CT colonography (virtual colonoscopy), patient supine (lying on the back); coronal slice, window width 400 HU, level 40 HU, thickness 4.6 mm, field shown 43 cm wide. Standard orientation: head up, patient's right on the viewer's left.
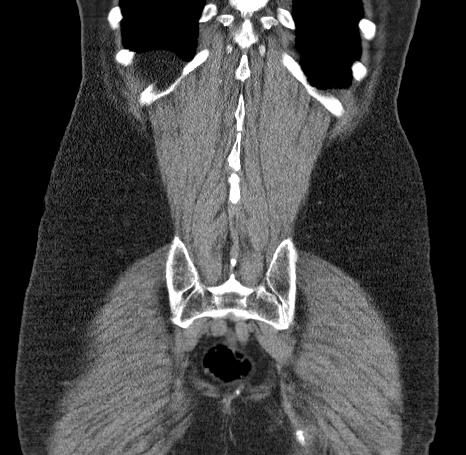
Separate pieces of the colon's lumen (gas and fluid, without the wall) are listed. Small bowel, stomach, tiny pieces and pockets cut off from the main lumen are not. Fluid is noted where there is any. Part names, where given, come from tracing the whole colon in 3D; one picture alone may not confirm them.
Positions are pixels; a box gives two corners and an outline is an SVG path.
The open lumen of the colon shows in one place.
1. Rectum, near the midline: x1=208 y1=350 x2=230 y2=374; 1.5 cm wide.